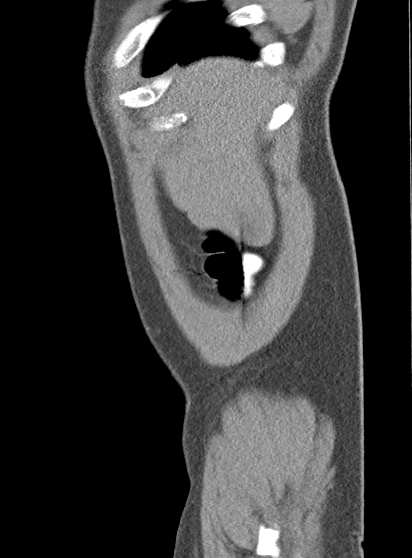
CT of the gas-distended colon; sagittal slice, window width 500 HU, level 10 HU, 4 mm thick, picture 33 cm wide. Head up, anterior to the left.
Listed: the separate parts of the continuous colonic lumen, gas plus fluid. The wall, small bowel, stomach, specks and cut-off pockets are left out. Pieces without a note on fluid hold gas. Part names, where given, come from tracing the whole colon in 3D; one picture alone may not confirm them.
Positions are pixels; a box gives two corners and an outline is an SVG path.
The fluid lies against the back wall of the bowel, so the patient is supine (lying on the back).
The plane lies 16 cm right of the midline. 2 separate pieces of colon lumen.
Colonic loop at x1=207 y1=238 x2=228 y2=251: 1.0 cm wide. Colonic loop at outline M230 253L237 256L240 261L243 260V257H254L259 261V266L251 271L246 276V279L244 272H240L238 277L239 281L237 284L234 283L233 288L232 285L223 284L220 278L213 277L208 270V264L212 257L217 255H229Z: 2.1 cm wide, about 25% fluid, tagged bright, near 590 HU, up to 16 mm deep, fluid at x1=240 y1=257 x2=259 y2=279.